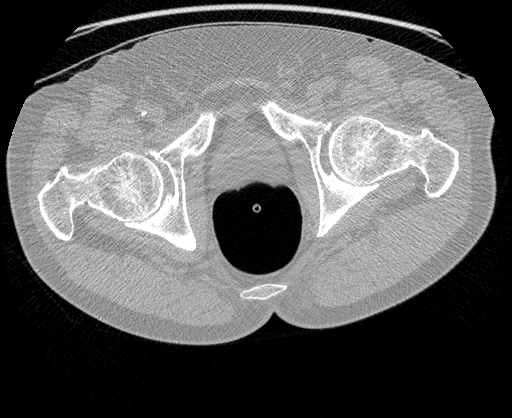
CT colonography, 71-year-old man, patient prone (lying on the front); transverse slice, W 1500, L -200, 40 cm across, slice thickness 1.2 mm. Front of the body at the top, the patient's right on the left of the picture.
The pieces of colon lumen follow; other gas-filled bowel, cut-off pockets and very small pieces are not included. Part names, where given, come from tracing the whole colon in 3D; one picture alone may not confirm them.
Pixels: a box is [left, top, right, bottom], an outline [x, y, x, y, ...], a point [x, y].
The slice lies about 17 cm below the iliac crests. One piece of colon lumen.
1. Rectum, across the midline: [213, 178, 301, 273]; 6.7 cm wide; a trace of fluid.
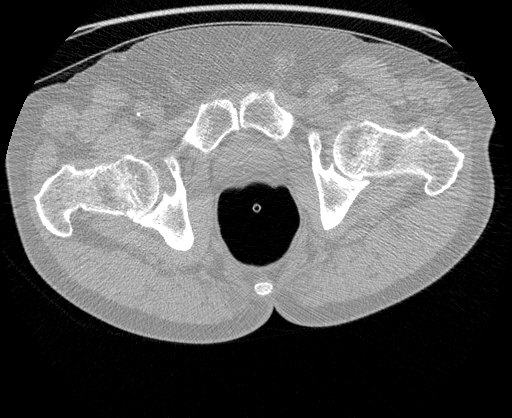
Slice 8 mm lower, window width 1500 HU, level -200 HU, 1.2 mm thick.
One piece of colon lumen.
1. Rectum, near the midline: [218, 178, 298, 265]; 6.0 cm wide; almost all gas.
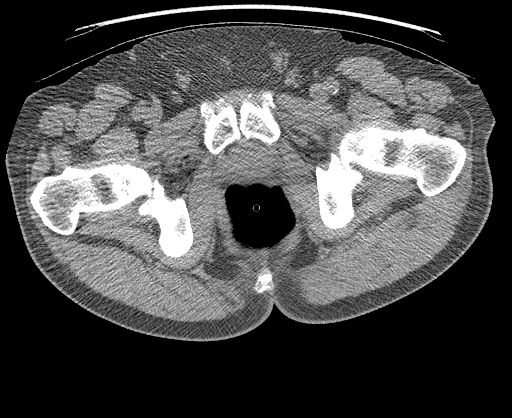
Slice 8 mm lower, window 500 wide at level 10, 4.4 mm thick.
Colon lumen: one piece.
1. Rectum, near the midline: [227, 180, 292, 241]; 4.1 cm wide; a trace of fluid.